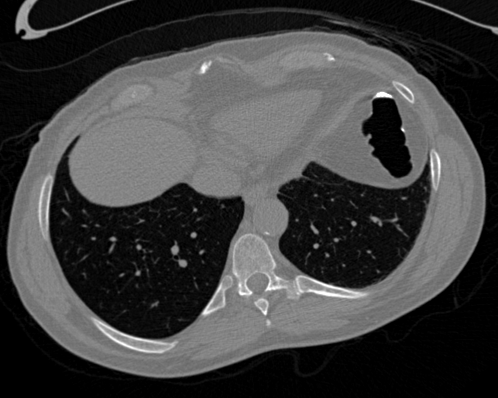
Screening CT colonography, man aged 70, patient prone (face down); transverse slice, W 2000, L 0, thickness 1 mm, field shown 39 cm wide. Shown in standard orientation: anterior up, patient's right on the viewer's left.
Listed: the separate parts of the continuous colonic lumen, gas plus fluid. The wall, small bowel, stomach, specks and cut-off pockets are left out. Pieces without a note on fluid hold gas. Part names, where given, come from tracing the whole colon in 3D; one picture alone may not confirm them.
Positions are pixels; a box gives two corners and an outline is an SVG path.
The slice lies about 19 cm above the iliac crests. Colon lumen: one piece.
Left colic (splenic) flexure, on the patient's left, at outline M378 92L392 96L400 118L399 129L404 136L403 145L407 149L408 162L411 166L409 171L401 176L393 175L373 154L375 148L369 142L372 134L364 133L363 125L373 114V101Z: 2.5 cm wide, 5% of it is fluid, tagged (1350 HU), up to 6 mm deep, fluid at x1=375 y1=92 x2=392 y2=99.